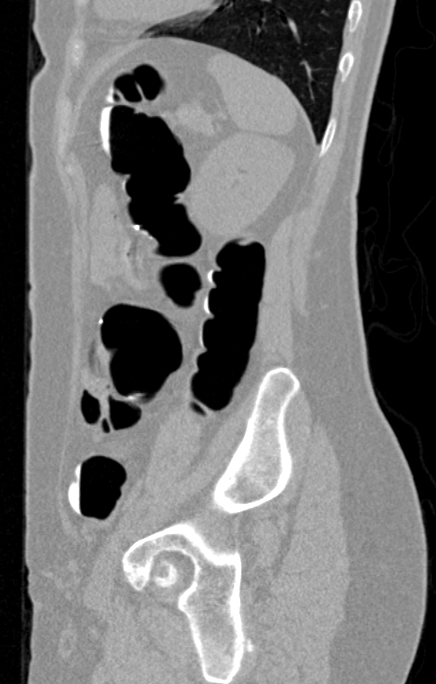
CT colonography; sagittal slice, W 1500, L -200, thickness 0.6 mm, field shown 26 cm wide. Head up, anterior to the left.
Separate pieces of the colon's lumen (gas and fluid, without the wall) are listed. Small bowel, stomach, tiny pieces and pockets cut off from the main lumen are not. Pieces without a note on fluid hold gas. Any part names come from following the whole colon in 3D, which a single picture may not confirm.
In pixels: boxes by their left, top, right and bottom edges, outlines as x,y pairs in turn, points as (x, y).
Patient prone: fluid settles along the anterior wall.
The plane lies 6 cm left of the midline. 6 separate pieces of colon lumen.
1. Sigmoid colon: (l=69, t=456, r=125, b=518); 2.7 cm wide; 15% of it is fluid, contrast-tagged, about 820 HU, up to 8 mm deep, fluid at (l=69, t=464, r=82, b=514).
2. Transverse colon: outline (120,105,133,109,135,115,159,117,181,146,189,178,184,189,173,195,173,204,183,206,187,220,199,235,199,245,191,253,160,253,158,240,142,224,134,222,129,211,132,198,123,186,131,175,114,170,112,153,104,148,100,130,104,109); 3.5 cm wide; about 5% fluid, contrast-tagged, about 730 HU, up to 8 mm deep, fluid at (l=100, t=106, r=113, b=152).
3. Transverse colon: (l=101, t=304, r=181, b=398); 3.7 cm wide.
4. Left colic (splenic) flexure running into the transverse colon: outline (140,66,148,66,156,71,161,81,160,88,152,99,148,99,145,96,142,87,135,81,134,85,140,99,133,101,128,100,122,91,117,88,115,82,120,76,132,75,136,68); 1.2 cm wide.
5. Transverse colon: (l=161, t=263, r=200, b=305); 2.0 cm wide.
6. Descending colon near the sigmoid colon: outline (228,243,260,244,264,267,245,368,231,389,228,402,220,409,212,409,194,394,192,381,199,372,199,356,208,350,203,338,204,325,215,316,210,310,209,295,217,287,213,274,222,269,217,255); 2.8 cm wide; gas, with bright residue at its wall.